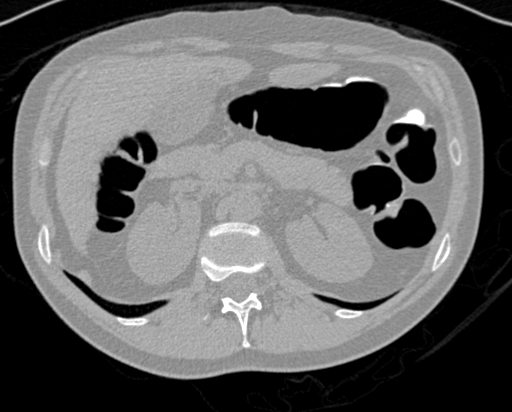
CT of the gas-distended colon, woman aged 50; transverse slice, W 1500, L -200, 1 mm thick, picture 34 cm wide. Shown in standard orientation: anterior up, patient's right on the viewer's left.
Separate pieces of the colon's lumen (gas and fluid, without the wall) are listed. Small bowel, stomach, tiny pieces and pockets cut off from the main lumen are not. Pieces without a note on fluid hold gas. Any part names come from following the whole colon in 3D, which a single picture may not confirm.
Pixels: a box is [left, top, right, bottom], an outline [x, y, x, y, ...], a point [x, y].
Position: prone, as the fluid layers on the front side.
Level: about 11 cm above the top of the iliac crests. 7 separate pieces of colon lumen.
1. Hepatic flexure, on the patient's right: outline [110, 157, 119, 157, 144, 170, 134, 189, 119, 190, 121, 194, 132, 200, 131, 213, 124, 217, 102, 215, 123, 223, 123, 226, 116, 231, 102, 230, 97, 226, 99, 216, 102, 214, 97, 208, 98, 192, 101, 188, 100, 177, 103, 174, 102, 166, 104, 160]; 2.0 cm wide.
2. Hepatic flexure, on the patient's right: [120, 138, 137, 159]; 0.8 cm wide.
3. Hepatic flexure, on the patient's right: outline [138, 133, 145, 133, 148, 135, 155, 146, 155, 157, 149, 162, 144, 161, 143, 149, 136, 138, 136, 135]; 0.8 cm wide.
4. Transverse colon, on the patient's left: [229, 78, 387, 150]; 4.3 cm wide; a little fluid, tagged (540 HU), fluid at [325, 78, 362, 87].
5. Descending colon running into the left colic (splenic) flexure, on the patient's left: [352, 166, 400, 211]; 2.5 cm wide.
6. Descending colon near the left colic (splenic) flexure, on the patient's left: [374, 199, 434, 248]; 2.5 cm wide.
7. Left colic (splenic) flexure, on the patient's left: outline [411, 110, 418, 110, 423, 114, 426, 126, 420, 126, 423, 131, 431, 129, 434, 132, 432, 152, 435, 168, 432, 176, 422, 182, 410, 179, 397, 162, 396, 154, 408, 146, 409, 134, 406, 131, 398, 141, 393, 143, 387, 139, 390, 127]; 2.3 cm wide; about 15% fluid, contrast-tagged, about 930 HU, up to 12 mm deep, fluid at [395, 110, 426, 127].
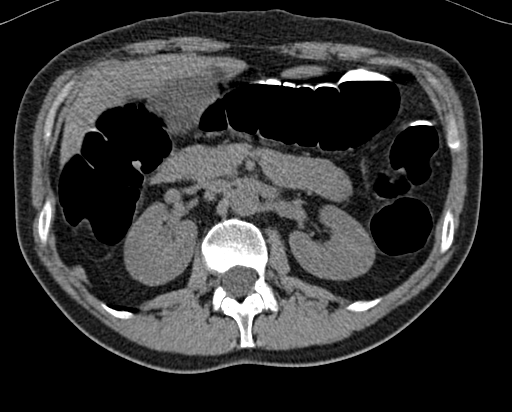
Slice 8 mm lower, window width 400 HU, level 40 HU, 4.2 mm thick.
The open lumen of the colon shows in 5 places.
1. Hepatic flexure, on the patient's right: outline [128, 107, 137, 112, 142, 109, 151, 117, 166, 135, 170, 148, 165, 154, 157, 153, 161, 159, 148, 171, 142, 169, 141, 159, 130, 159, 141, 180, 139, 185, 126, 181, 123, 185, 136, 190, 138, 195, 124, 232, 108, 242, 97, 235, 86, 214, 75, 223, 68, 220, 65, 210, 71, 205, 61, 202, 61, 181, 77, 158, 96, 170, 83, 154, 88, 136, 96, 133, 107, 144, 110, 138, 99, 128, 100, 121]; 3.3 cm wide.
2. Transverse colon, on the patient's left: outline [354, 70, 387, 78, 397, 94, 392, 115, 355, 145, 322, 147, 319, 138, 314, 144, 286, 142, 264, 135, 259, 125, 252, 132, 238, 129, 231, 124, 224, 103, 221, 108, 225, 126, 201, 126, 205, 115, 218, 102, 258, 82, 290, 83, 313, 93, 319, 84, 333, 84, 340, 95, 340, 79]; 3.7 cm wide; fluid fills about 5%, tagged bright, near 860 HU, up to 11 mm deep, fluid at [339, 70, 389, 85] and [257, 80, 300, 89].
3. Descending colon, on the patient's left: [372, 199, 430, 253]; 3.1 cm wide.
4. Left colic (splenic) flexure, on the patient's left: [379, 184, 392, 195]; 0.8 cm wide.
5. Left colic (splenic) flexure, on the patient's left: outline [419, 121, 430, 124, 435, 133, 436, 147, 420, 165, 428, 170, 426, 177, 416, 183, 412, 178, 414, 169, 409, 168, 404, 162, 394, 167, 391, 161, 391, 153, 399, 136, 408, 130, 412, 123]; 2.3 cm wide; 5% of it is fluid, contrast-tagged, about 750 HU, up to 5 mm deep, fluid at [411, 121, 430, 127].
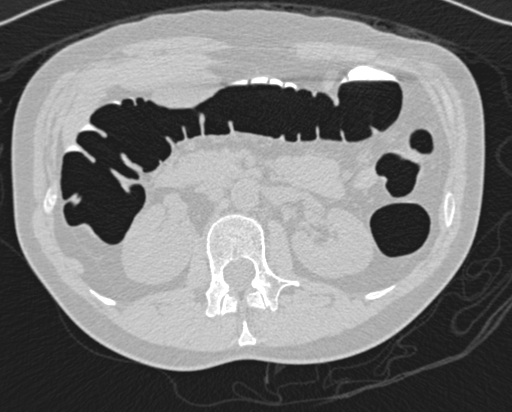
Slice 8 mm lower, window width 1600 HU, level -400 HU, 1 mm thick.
Colon lumen: 4 pieces.
1. Transverse colon running into the hepatic flexure, across the midline: outline [359, 66, 391, 75, 401, 91, 397, 116, 384, 129, 370, 124, 368, 136, 347, 140, 341, 128, 340, 139, 321, 137, 316, 125, 313, 139, 301, 139, 297, 132, 295, 140, 287, 140, 283, 133, 237, 130, 229, 119, 227, 133, 206, 134, 206, 117, 199, 112, 200, 133, 189, 137, 181, 125, 182, 139, 165, 135, 170, 152, 153, 169, 144, 171, 122, 151, 121, 161, 137, 178, 109, 168, 126, 193, 133, 185, 144, 192, 118, 242, 103, 240, 86, 222, 68, 223, 65, 205, 76, 206, 82, 196, 63, 197, 63, 159, 78, 152, 96, 162, 77, 138, 82, 132, 108, 136, 91, 122, 98, 109, 126, 99, 136, 106, 138, 98, 169, 110, 194, 109, 220, 90, 256, 78, 292, 83, 295, 92, 305, 90, 313, 98, 324, 94, 337, 107, 343, 80]; 3.7 cm wide; fluid fills about 5%, tagged (920 HU), up to 12 mm deep, fluid at [343, 66, 394, 83] and [235, 78, 295, 90].
2. Descending colon, on the patient's left: [370, 204, 429, 256]; 3.4 cm wide.
3. Transverse colon near the left colic (splenic) flexure, on the patient's left: [376, 154, 418, 196]; 1.9 cm wide.
4. Left colic (splenic) flexure, on the patient's left: [410, 130, 432, 152]; 1.3 cm wide.